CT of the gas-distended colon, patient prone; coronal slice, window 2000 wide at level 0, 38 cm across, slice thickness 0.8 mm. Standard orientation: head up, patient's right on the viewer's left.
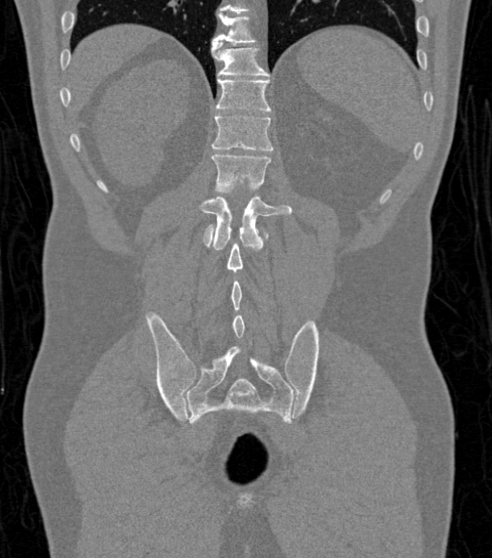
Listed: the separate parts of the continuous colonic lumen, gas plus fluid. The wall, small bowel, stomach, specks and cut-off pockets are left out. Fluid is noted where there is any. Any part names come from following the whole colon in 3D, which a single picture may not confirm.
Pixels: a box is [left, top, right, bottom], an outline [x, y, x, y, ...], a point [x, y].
The open lumen of the colon shows in one place.
1. Rectum, near the midline: [227, 434, 266, 483]; 2.8 cm wide.